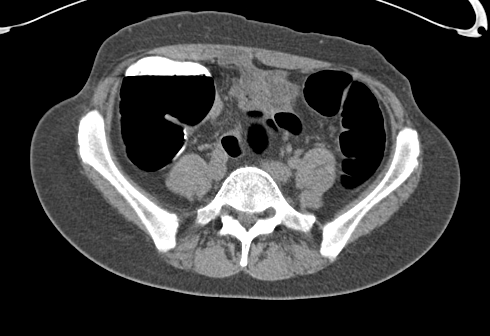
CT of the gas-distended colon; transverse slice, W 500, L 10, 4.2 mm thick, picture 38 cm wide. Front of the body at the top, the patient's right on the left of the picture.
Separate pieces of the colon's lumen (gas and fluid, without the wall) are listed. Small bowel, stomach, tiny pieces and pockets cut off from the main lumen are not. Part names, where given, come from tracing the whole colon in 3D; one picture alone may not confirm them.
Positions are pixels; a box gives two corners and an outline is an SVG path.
The fluid lies against the front wall of the bowel, so the patient is prone (face down).
Level: about 2 cm below the iliac crests. 4 separate pieces of colon lumen.
Cecum near the ascending colon, on the patient's right, at x1=121 y1=57 x2=213 y2=169: 4.5 cm wide, fluid fills about 15%, tagged (620 HU), up to 16 mm deep, fluid at x1=125 y1=57 x2=210 y2=77. Sigmoid colon, near the midline, at x1=252 y1=131 x2=262 y2=144: 0.7 cm wide, no fluid. Sigmoid colon, on the patient's left, at x1=305 y1=71 x2=350 y2=114: 2.7 cm wide, gas only. Junction of the sigmoid and descending colon, on the patient's left, at x1=341 y1=83 x2=384 y2=178: 2.6 cm wide, gas-filled, no fluid.